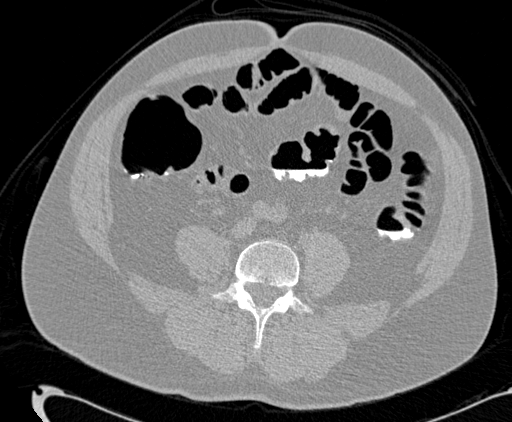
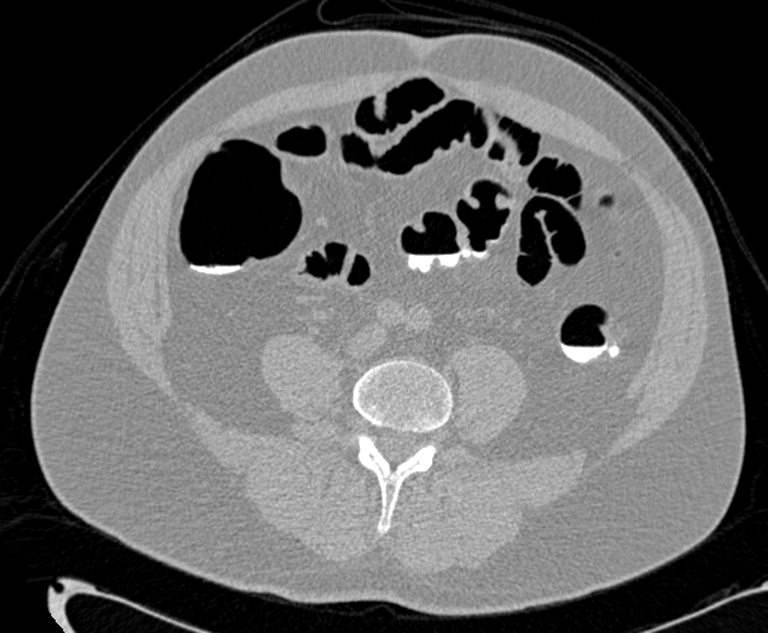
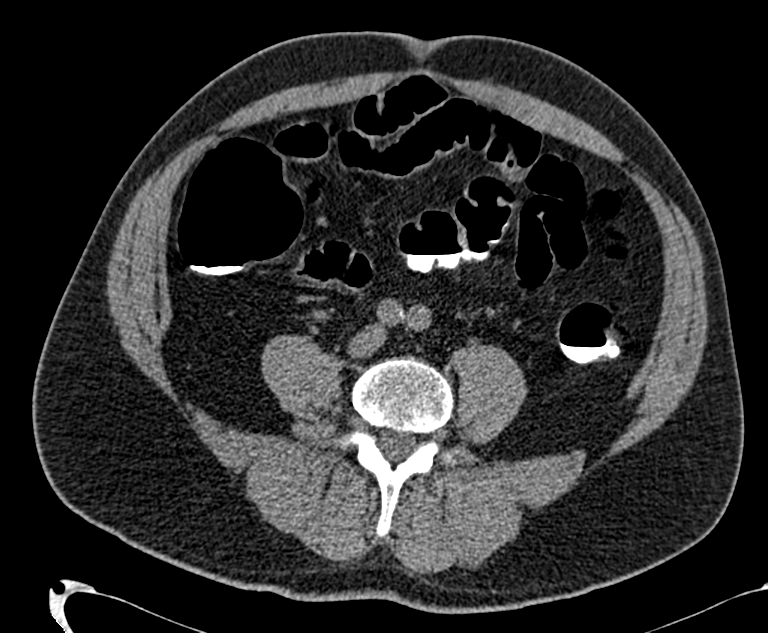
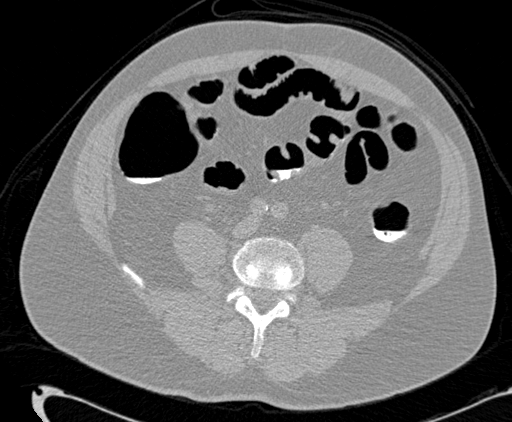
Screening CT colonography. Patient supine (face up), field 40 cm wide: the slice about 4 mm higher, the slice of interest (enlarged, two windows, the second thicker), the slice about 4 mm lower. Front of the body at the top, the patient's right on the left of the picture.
Height: at the iliac crests.
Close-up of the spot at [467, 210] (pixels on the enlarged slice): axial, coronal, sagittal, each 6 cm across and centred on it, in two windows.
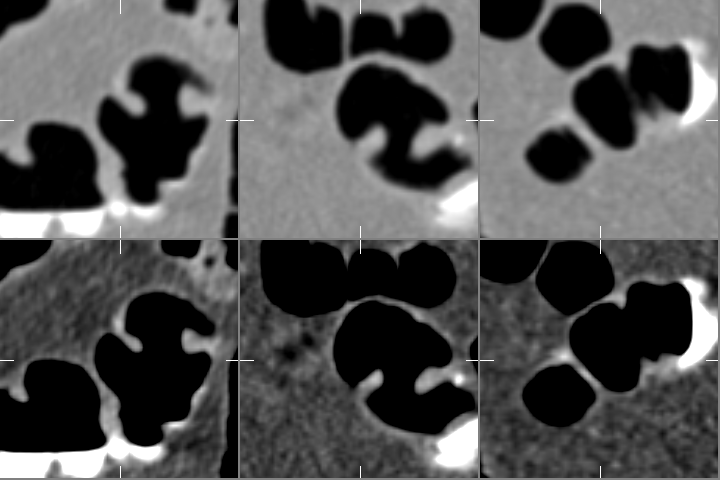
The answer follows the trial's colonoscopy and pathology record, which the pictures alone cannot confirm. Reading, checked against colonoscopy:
No polyp was recorded on CT colonography or optical colonoscopy, so a look-alike is likely.